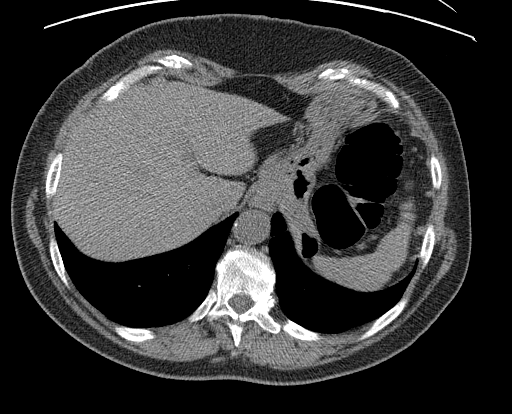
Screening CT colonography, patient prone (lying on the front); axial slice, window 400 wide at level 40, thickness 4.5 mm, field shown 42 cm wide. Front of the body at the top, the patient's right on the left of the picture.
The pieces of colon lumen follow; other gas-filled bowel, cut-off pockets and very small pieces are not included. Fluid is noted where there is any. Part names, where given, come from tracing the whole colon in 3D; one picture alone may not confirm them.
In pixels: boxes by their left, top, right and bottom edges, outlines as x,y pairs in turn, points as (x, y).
Level: about 16 cm above the top of the iliac crests. Colon lumen: 3 pieces.
1. Splenic flexure, on the patient's left: (l=313, t=186, r=363, b=247); 3.1 cm wide.
2. Splenic flexure, on the patient's left: (l=337, t=125, r=401, b=201); 3.7 cm wide.
3. Splenic flexure, on the patient's left: (l=359, t=204, r=381, b=227); 1.1 cm wide.
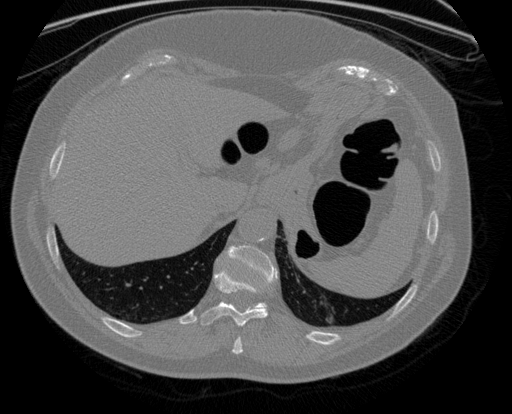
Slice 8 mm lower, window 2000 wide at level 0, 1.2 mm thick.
4 separate pieces of colon lumen.
1. Right colic (hepatic) flexure, near the midline: (l=222, t=141, r=239, b=163); 1.3 cm wide.
2. Right colic (hepatic) flexure, near the midline: (l=238, t=123, r=267, b=153); 2.3 cm wide.
3. Descending colon near the splenic flexure, on the patient's left: (l=313, t=182, r=369, b=245); 4.2 cm wide.
4. Splenic flexure running into the transverse colon, on the patient's left: (l=341, t=120, r=399, b=188); 2.6 cm wide.
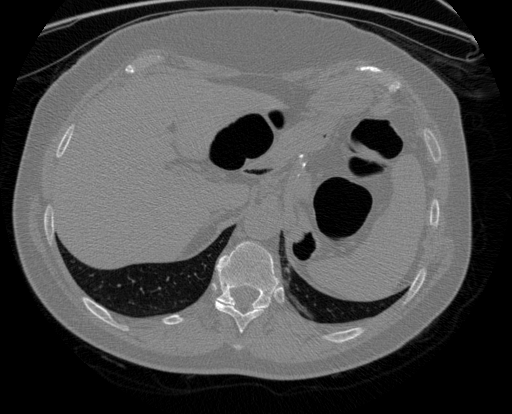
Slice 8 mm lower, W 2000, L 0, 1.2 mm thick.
The open lumen of the colon shows in 5 places.
1. Right colic (hepatic) flexure, near the midline: (l=210, t=114, r=272, b=169); 3.3 cm wide.
2. Transverse colon running into the right colic (hepatic) flexure, near the midline: (l=269, t=112, r=282, b=127); 0.9 cm wide.
3. Descending colon near the splenic flexure, on the patient's left: (l=314, t=177, r=371, b=237); 4.3 cm wide.
4. Splenic flexure running into the transverse colon, on the patient's left: (l=350, t=158, r=381, b=174); 1.2 cm wide.
5. Transverse colon near the splenic flexure, on the patient's left: outline (365,119,387,121,388,125,401,141,401,148,397,154,388,158,376,149,370,148,352,137,354,129); 2.4 cm wide.